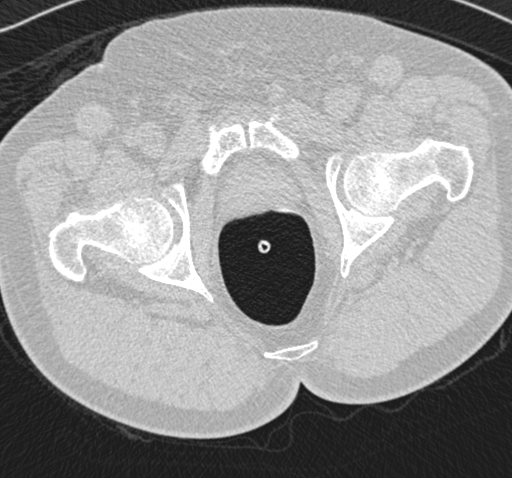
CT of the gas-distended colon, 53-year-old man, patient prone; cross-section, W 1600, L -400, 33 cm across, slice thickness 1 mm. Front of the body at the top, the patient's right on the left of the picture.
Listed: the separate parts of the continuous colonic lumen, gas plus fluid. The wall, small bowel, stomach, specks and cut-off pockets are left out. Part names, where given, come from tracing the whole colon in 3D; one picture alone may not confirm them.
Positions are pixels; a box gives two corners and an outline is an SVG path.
Height: about 15 cm below the top of the iliac crests. Colon lumen: one piece.
1. Rectum, near the midline: x1=219 y1=211 x2=314 y2=324; 5.9 cm wide; filled with gas.